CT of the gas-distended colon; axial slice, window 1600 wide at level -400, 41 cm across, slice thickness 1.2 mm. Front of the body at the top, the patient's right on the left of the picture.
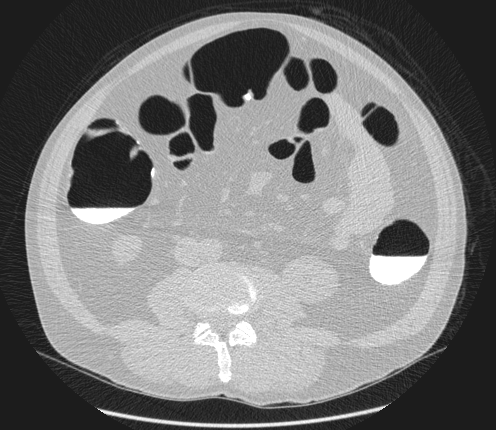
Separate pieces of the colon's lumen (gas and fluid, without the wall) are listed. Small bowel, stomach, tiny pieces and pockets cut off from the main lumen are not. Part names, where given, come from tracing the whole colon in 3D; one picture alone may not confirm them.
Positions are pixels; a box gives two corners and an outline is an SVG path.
Patient supine (face up): fluid settles along the posterior wall.
Level: about 4 cm above the top of the iliac crests. Colon lumen: 6 pieces.
1. Upper cecum or lowest ascending colon, on the patient's right: x1=68 y1=132 x2=151 y2=223; 5.6 cm wide; about 15% fluid, tagged bright, near 1010 HU, up to 16 mm deep, fluid at x1=72 y1=205 x2=133 y2=223.
2. Upper cecum or lowest ascending colon, on the patient's right: x1=89 y1=119 x2=115 y2=127; 0.8 cm wide; filled with gas.
3. Sigmoid colon, on the patient's right: x1=139 y1=96 x2=184 y2=133; 2.9 cm wide; gas-filled, no fluid.
4. Transverse colon, near the midline: x1=191 y1=28 x2=288 y2=106; 4.8 cm wide; gas-filled; some tagged residue lies along the wall.
5. Transverse colon, on the patient's left: x1=363 y1=107 x2=397 y2=145; 2.2 cm wide; gas-filled, no fluid.
6. Descending colon, on the patient's left: x1=372 y1=220 x2=428 y2=284; 4.2 cm wide; 45% of it is fluid, tagged bright, near 860 HU, up to 26 mm deep, fluid at x1=372 y1=254 x2=425 y2=284.